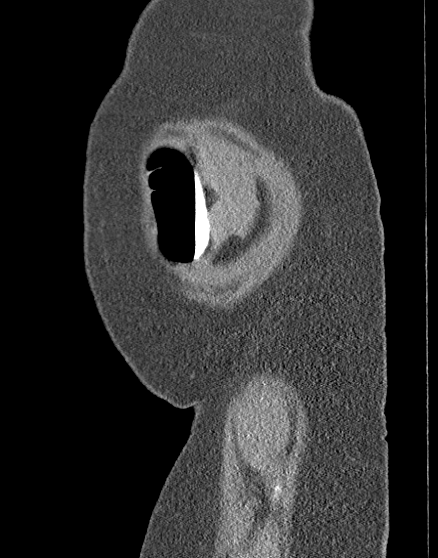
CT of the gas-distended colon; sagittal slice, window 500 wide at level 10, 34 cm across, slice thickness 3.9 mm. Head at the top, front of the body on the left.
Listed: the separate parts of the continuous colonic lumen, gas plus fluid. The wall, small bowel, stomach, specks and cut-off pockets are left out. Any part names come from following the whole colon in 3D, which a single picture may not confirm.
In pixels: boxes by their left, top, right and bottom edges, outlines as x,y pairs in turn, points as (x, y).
The fluid lies against the posterior wall of the bowel, so the patient is supine (lying on the back).
The plane lies 18 cm left of the midline. Colon lumen: one piece.
1. Transverse colon: (l=150, t=153, r=209, b=260); 3.8 cm wide; 20% of it is fluid, tagged bright, near 850 HU, up to 14 mm deep, fluid at (l=192, t=174, r=209, b=258).